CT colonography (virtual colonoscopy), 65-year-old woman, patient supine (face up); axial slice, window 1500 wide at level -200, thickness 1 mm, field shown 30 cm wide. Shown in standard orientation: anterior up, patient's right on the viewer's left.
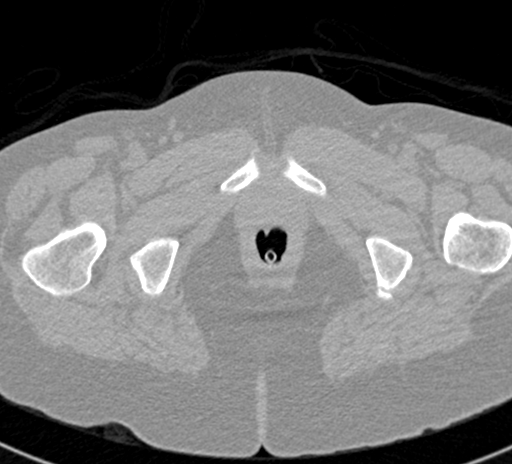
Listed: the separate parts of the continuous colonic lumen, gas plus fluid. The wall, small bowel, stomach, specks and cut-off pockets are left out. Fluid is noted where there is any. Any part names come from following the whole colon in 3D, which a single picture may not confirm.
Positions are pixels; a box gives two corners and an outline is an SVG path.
Height: about 17 cm below the top of the iliac crests. Colon lumen: one piece.
Rectum, near the midline, at x1=257 y1=230 x2=285 y2=252: 0.8 cm wide.